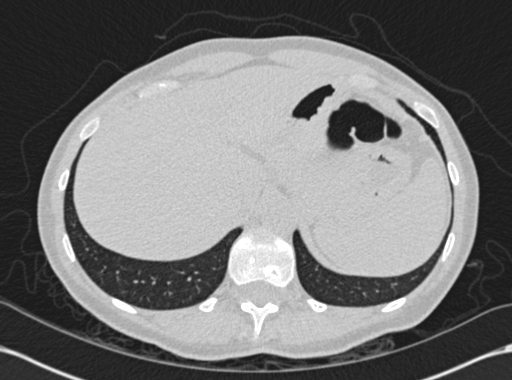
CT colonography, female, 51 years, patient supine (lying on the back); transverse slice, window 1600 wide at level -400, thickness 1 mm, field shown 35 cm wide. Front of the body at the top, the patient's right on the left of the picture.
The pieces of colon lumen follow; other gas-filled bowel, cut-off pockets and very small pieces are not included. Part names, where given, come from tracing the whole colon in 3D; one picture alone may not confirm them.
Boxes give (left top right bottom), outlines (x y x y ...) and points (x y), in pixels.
Level: about 14 cm above the top of the iliac crests. The open lumen of the colon shows in one place.
| Part | Side | Place | Width | Content |
| --- | --- | --- | --- | --- |
| splenic flexure | on the patient's left | outline (349 101 366 104 391 120 399 127 399 134 388 135 385 118 380 138 362 140 352 125 347 133 352 142 346 147 333 144 328 135 330 117) | 1.9 cm | filled with gas |